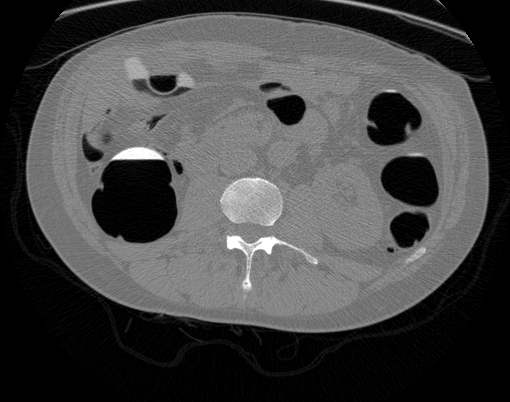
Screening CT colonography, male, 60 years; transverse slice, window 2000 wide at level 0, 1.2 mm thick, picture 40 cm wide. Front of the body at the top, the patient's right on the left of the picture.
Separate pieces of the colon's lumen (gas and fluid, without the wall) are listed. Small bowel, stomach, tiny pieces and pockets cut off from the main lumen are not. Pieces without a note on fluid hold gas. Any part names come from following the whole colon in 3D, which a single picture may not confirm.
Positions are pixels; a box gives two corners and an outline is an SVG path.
Position: prone (lying on the front), as the fluid layers on the front side.
Level: about 5 cm above the iliac crests. Colon lumen: 4 pieces.
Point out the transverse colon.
On the patient's left, x1=368 y1=89 x2=420 y2=144, 3.0 cm wide, under 5% fluid, tagged (310 HU), up to 4 mm deep, fluid at x1=383 y1=89 x2=396 y2=93; on the patient's left, x1=382 y1=152 x2=437 y2=205, 3.6 cm wide, fluid fills about 5%, tagged (220 HU), up to 5 mm deep, fluid at x1=407 y1=152 x2=422 y2=157.
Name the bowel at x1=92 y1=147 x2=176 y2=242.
Ascending colon, 5.6 cm wide, 10% of it is fluid, contrast-tagged, about 1030 HU, up to 12 mm deep, fluid at x1=113 y1=147 x2=162 y2=161.
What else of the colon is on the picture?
Descending colon, on the patient's left, x1=391 y1=213 x2=428 y2=246, 2.2 cm wide.
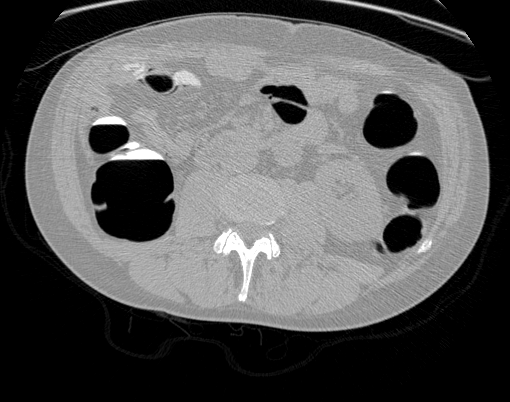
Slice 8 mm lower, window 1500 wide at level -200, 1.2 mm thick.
5 separate pieces of colon lumen.
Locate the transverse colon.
On the patient's left, x1=363 y1=91 x2=416 y2=147, 3.4 cm wide; on the patient's left, x1=387 y1=152 x2=439 y2=207, 3.2 cm wide, a little fluid, tagged bright, near 330 HU, up to 4 mm deep, fluid at x1=411 y1=152 x2=421 y2=156.
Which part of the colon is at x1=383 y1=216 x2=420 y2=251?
Descending colon, 2.4 cm wide.
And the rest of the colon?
Cecum, on the patient's right, x1=89 y1=117 x2=128 y2=152, 2.6 cm wide, fluid fills about 20%, tagged (1030 HU), up to 8 mm deep, fluid at x1=93 y1=117 x2=124 y2=126.
Ascending colon, on the patient's right, x1=91 y1=142 x2=174 y2=240, 5.1 cm wide, about 10% fluid, contrast-tagged, about 950 HU, up to 16 mm deep, fluid at x1=112 y1=142 x2=163 y2=161.
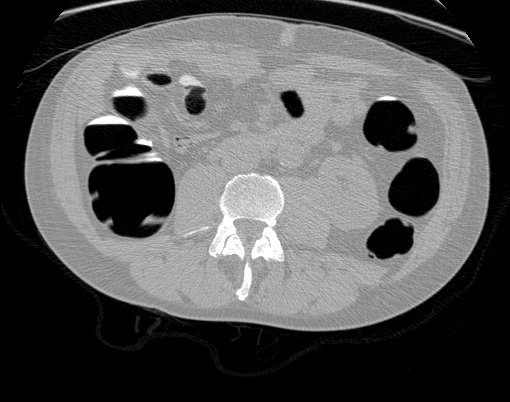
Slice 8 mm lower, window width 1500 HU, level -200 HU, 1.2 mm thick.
The open lumen of the colon shows in 6 places.
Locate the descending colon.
On the patient's left, x1=367 y1=219 x2=412 y2=258, 2.4 cm wide.
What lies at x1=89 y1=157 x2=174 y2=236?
Ascending colon, 4.6 cm wide, gas, with bright residue at its wall.
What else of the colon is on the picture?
Ascending colon running into the cecum, on the patient's right, x1=84 y1=116 x2=150 y2=159, 2.6 cm wide, fluid fills about 20%, tagged (980 HU), up to 8 mm deep, fluid at x1=88 y1=116 x2=126 y2=125 and x1=137 y1=139 x2=150 y2=147.
Cecum near the ascending colon, on the patient's right, x1=113 y1=87 x2=143 y2=119, 2.0 cm wide, 30% of it is fluid, tagged bright, near 800 HU, up to 9 mm deep, fluid at x1=113 y1=87 x2=141 y2=97.
Transverse colon, on the patient's left, x1=364 y1=101 x2=416 y2=150, 3.3 cm wide, gas, with bright residue at its wall.
Transverse colon, on the patient's left, x1=389 y1=158 x2=438 y2=215, 3.6 cm wide.